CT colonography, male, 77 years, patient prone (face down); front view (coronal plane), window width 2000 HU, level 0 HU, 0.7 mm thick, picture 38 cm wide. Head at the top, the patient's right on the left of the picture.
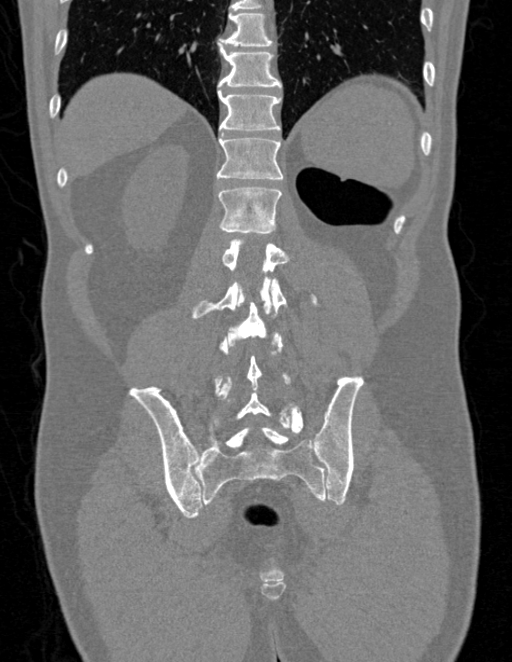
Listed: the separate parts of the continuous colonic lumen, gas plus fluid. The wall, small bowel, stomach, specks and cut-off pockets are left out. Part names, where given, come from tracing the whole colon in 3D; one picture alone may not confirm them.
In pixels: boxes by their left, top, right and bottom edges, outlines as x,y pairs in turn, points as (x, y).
Colon lumen: 2 pieces.
Colon, near the midline, at (l=246, t=506, r=276, b=524): 1.3 cm wide, no fluid. Colon, on the patient's left, at (l=296, t=168, r=391, b=224): 3.2 cm wide, gas-filled, no fluid.